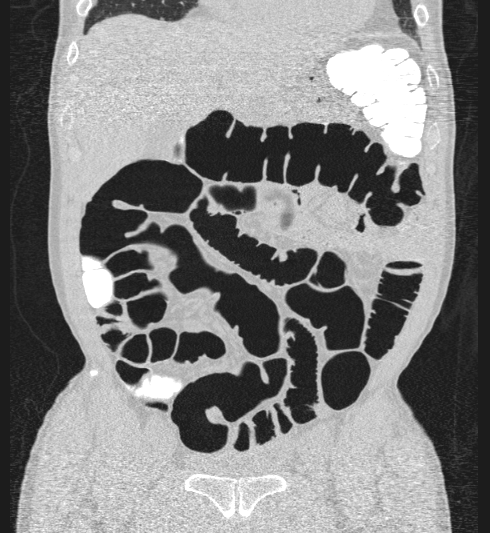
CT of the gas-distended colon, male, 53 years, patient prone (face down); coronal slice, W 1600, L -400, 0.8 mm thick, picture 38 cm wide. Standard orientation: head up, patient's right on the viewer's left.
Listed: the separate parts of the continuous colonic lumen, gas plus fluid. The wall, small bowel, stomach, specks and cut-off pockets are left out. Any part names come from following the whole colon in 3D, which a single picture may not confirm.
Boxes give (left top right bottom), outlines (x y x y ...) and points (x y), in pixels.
Colon lumen: 6 pieces.
1. Colonic loop, on the patient's right: outline (144 160 182 165 201 187 182 212 112 199 114 209 146 214 123 236 135 237 151 224 160 234 183 227 207 266 239 275 274 304 278 342 271 354 247 349 239 326 232 327 216 309 219 290 198 286 182 292 175 286 170 275 179 257 164 243 131 242 95 257 110 276 111 294 102 306 88 302 80 249 87 204 121 169); 3.9 cm wide; about 10% fluid, contrast-tagged, about 980 HU, fluid at (82 254 111 307).
2. Colonic loop, near the midline: outline (273 359 285 360 285 374 276 394 261 399 233 421 227 420 214 404 204 409 209 423 227 429 222 446 203 451 182 441 171 413 175 399 188 384 213 374 240 376 247 363 258 367 260 379 265 383 264 379 269 378 264 363); 3.0 cm wide; gas, with bright residue at its wall.
3. Colonic loop, across the midline: outline (217 110 232 118 226 138 236 121 260 128 260 142 275 126 286 127 289 139 301 123 323 125 323 134 331 123 350 126 351 135 361 131 368 138 365 153 374 143 381 146 385 158 375 175 386 167 394 171 393 194 413 163 423 193 415 189 419 199 411 205 397 200 399 221 383 225 369 212 371 190 362 201 349 194 357 172 340 191 337 184 319 181 318 163 312 180 295 185 287 181 288 150 282 182 267 179 267 157 258 181 229 180 227 171 220 180 203 176 186 162 186 134); 3.6 cm wide; filled with gas.
4. Colonic loop, on the patient's left: outline (301 284 320 293 331 293 343 287 353 291 361 302 363 312 358 346 328 348 324 333 328 326 324 324 315 327 309 318 291 308 286 300 287 293); 3.2 cm wide; gas-filled, no fluid.
5. Colonic loop, on the patient's left: (322 351 369 409); 3.4 cm wide; gas-filled, no fluid.
6. Colonic loop, on the patient's left: outline (373 44 406 50 407 57 419 68 420 78 415 84 424 91 426 107 421 148 413 156 395 153 381 135 383 126 372 125 364 114 364 106 353 102 350 94 330 80 327 64 339 51); 5.1 cm wide; filled with fluid, tagged (770 HU).